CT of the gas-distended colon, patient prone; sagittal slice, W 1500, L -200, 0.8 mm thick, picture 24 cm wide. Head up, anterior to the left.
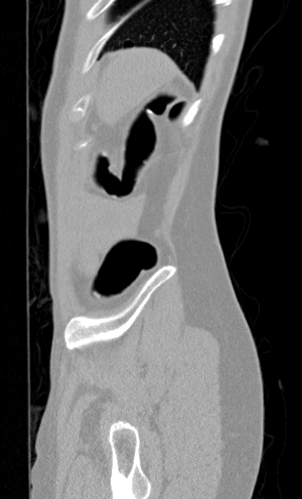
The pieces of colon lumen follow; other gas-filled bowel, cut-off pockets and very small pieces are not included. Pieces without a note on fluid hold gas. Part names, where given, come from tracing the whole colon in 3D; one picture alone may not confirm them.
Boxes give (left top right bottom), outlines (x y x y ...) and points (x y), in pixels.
The plane lies 10 cm left of the midline. 4 separate pieces of colon lumen.
1. Descending colon near the sigmoid colon: outline (124 241 137 241 150 245 155 251 155 262 148 268 141 268 135 278 119 292 102 294 94 288 95 280 107 254 114 246); 2.8 cm wide.
2. Transverse colon near the splenic flexure: outline (143 112 153 127 155 137 153 148 136 169 130 192 119 196 110 194 97 181 99 158 106 159 108 172 121 181 126 164 127 140 132 126); 2.1 cm wide.
3. Splenic flexure: outline (160 96 173 98 166 103 164 110 160 114 155 113 148 107 145 108 150 102); 1.1 cm wide.
4. Descending colon running into the splenic flexure: (169 102 182 117); 0.7 cm wide.